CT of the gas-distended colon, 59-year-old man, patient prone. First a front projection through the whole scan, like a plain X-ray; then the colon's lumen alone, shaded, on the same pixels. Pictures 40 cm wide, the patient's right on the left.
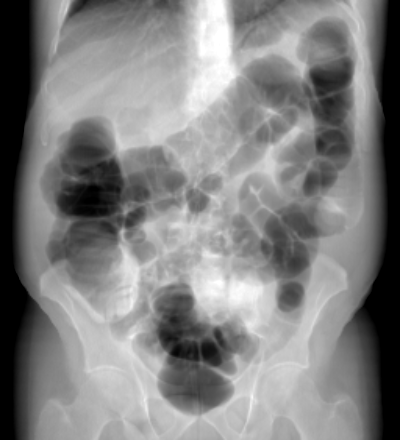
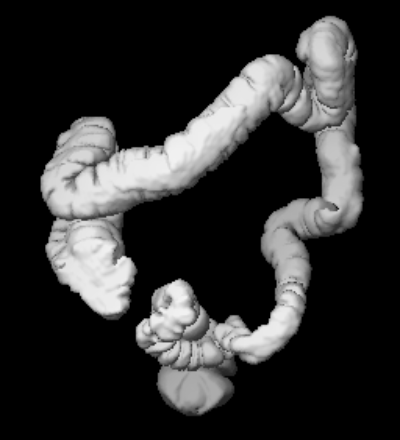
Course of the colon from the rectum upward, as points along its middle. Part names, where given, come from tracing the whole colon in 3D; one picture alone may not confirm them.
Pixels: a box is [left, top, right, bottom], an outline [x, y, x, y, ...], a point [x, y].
Rectum: [198, 405] -> [197, 375] -> [213, 349] -> [208, 346].
Rectosigmoid region: [208, 346] -> [188, 331] -> [175, 307].
Sigmoid colon: [175, 307] -> [179, 298] -> [182, 310] -> [155, 327] -> [161, 347] -> [195, 359] -> [225, 343] -> [232, 337] -> [249, 349] -> [281, 329] -> [298, 300] -> [289, 303].
Junction of the sigmoid and descending colon: [289, 303] -> [294, 282] -> [286, 254] -> [275, 241].
Descending colon: [275, 241] -> [301, 219] -> [327, 226] -> [348, 204] -> [342, 166] -> [333, 141] -> [331, 116] -> [328, 85] -> [339, 66] -> [338, 52].
Splenic flexure: [338, 52] -> [325, 40] -> [331, 76].
Transverse colon: [331, 76] -> [330, 108] -> [295, 103] -> [273, 85] -> [251, 97] -> [226, 127] -> [201, 158] -> [171, 177] -> [130, 181] -> [98, 198] -> [68, 190] -> [69, 170].
Right colic (hepatic) flexure: [69, 170] -> [86, 144] -> [92, 164].
Ascending colon: [92, 164] -> [86, 201] -> [84, 233] -> [79, 253] -> [77, 244].
Upper cecum or lowest ascending colon: [77, 244] -> [94, 250].
Cecum: [94, 250] -> [109, 286] -> [111, 296].
Length along the centre, lowest rectum to cecum: 185 cm. It holds 2,390 mL of gas and 260 mL of fluid. The largest share of the fluid, 80 mL, is in the cecum. The lumen is widest in the rectum (4.6 cm). Above the iliac crests, the splenic flexure rises 21 cm and the hepatic flexure 10 cm.